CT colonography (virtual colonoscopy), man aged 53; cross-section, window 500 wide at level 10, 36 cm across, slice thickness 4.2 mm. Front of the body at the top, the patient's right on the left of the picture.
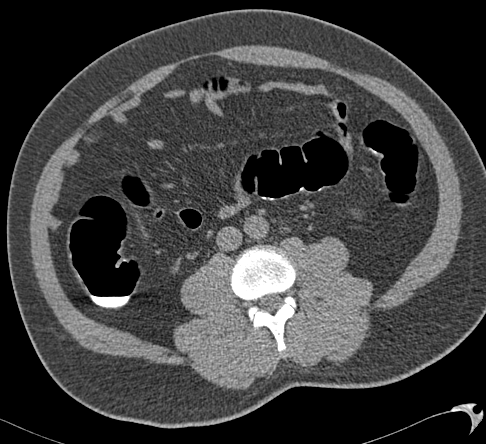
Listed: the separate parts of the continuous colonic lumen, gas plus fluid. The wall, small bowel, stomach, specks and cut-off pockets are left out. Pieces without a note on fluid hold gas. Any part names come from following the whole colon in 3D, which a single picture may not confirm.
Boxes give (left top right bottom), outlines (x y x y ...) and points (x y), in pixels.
Patient supine (face up): fluid settles along the back wall.
Level: about 3 cm above the iliac crests. 4 separate pieces of colon lumen.
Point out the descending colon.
On the patient's left, outline (378 122 385 122 404 131 410 139 408 144 415 151 415 168 412 174 414 182 409 191 398 191 388 186 387 172 382 167 382 161 386 156 382 151 368 144 365 139 366 130), 2.3 cm wide.
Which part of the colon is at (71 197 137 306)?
Upper cecum or lowest ascending colon, 3.4 cm wide, fluid fills about 5%, tagged bright, near 860 HU, up to 10 mm deep, fluid at (92 294 127 306).
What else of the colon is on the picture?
Cecum, on the patient's right, (124 180 146 204), 1.2 cm wide.
Sigmoid colon, near the midline, outline (320 139 334 142 344 154 345 170 334 183 323 183 316 189 308 189 302 184 296 190 279 196 262 195 259 192 259 176 254 172 251 188 245 186 243 177 251 158 254 161 263 160 263 152 275 152 277 164 282 168 281 151 294 147 299 149 302 162 307 165 309 158 304 146), 2.8 cm wide, gas, with bright residue at its wall.